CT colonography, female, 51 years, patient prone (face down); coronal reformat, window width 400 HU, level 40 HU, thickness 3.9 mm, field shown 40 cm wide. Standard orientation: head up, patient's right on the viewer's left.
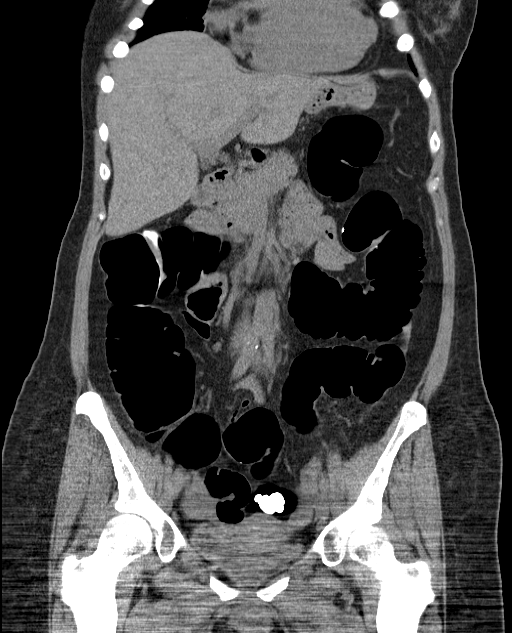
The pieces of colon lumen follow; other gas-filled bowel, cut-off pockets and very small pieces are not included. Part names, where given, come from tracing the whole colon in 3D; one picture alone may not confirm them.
Boxes give (left top right bottom), outlines (x y x y ...) and points (x y), in pixels.
11 separate pieces of colon lumen.
| Part | Side | Place | Width | Content |
| --- | --- | --- | --- | --- |
| right colic (hepatic) flexure | on the patient's right | (101 236 157 302) | 3.9 cm | gas-filled, no fluid |
| stretch from the ascending colon to the cecum | on the patient's right | (107 307 193 423) | 5.5 cm | gas-filled, no fluid |
| transverse colon near the right colic (hepatic) flexure | on the patient's right | outline (173 229 188 231 192 248 195 245 196 235 216 242 218 248 211 266 207 269 201 266 194 280 187 286 179 284 182 270 178 269 171 287 161 294 161 286 171 276 165 266 162 251 162 248 166 249 164 237) | 2.3 cm | filled with gas |
| cecum | on the patient's right | (168 416 217 466) | 3.4 cm | filled with gas |
| sigmoid colon | near the midline | (224 409 281 461) | 3.0 cm | filled with gas |
| sigmoid colon | near the midline | (253 489 293 512) | 1.7 cm | 70% of it is fluid, tagged bright, near 2470 HU, fluid at (253 493 284 512) |
| sigmoid colon | near the midline | (254 464 266 474) | 0.7 cm | no fluid |
| sigmoid colon near the descending colon | on the patient's left | outline (386 346 398 350 403 368 399 378 372 401 361 398 364 389 360 387 356 393 352 383 344 395 333 395 320 383 311 400 309 422 304 425 286 418 285 389 294 362 304 352 357 348 366 353 364 363 372 356 370 368 386 359 379 352) | 3.0 cm | filled with gas |
| transverse colon | on the patient's left | outline (405 222 419 230 421 246 416 249 423 253 416 258 424 263 416 268 421 275 417 299 407 309 407 318 399 329 382 339 364 333 357 337 340 335 337 329 327 337 322 331 315 337 301 330 295 319 302 309 294 314 289 309 295 268 301 263 310 264 337 283 342 292 350 284 357 285 361 295 367 297 376 291 371 283 379 280 368 277 367 257) | 3.7 cm | gas only |
| transverse colon near the left colic (splenic) flexure | on the patient's left | (308 118 380 198) | 3.5 cm | gas only |
| transverse colon | on the patient's left | outline (371 194 382 194 390 199 399 212 400 218 383 232 374 236 364 247 354 250 344 242 345 224 355 206) | 3.0 cm | filled with gas |